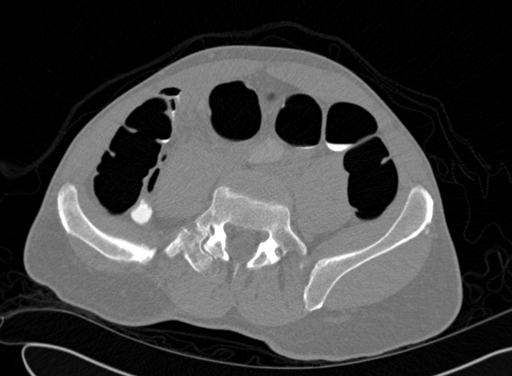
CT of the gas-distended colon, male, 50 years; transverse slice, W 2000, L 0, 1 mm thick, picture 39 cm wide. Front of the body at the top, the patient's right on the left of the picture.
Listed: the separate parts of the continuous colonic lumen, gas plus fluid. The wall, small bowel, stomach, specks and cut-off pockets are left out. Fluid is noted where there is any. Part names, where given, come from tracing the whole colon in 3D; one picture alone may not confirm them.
In pixels: boxes by their left, top, right and bottom edges, outlines as x,y pairs in turn, points as (x, y).
Position: supine, as the fluid layers on the posterior side.
Level: about 3 cm below the top of the iliac crests. Colon lumen: 6 pieces.
1. Cecum near the ascending colon, on the patient's right: outline (154,98,163,100,166,106,162,112,170,122,169,136,154,139,160,145,156,161,141,179,135,201,122,212,111,212,95,192,94,179,100,173,97,167,106,151,111,157,116,155,110,145,120,127,132,134,138,131,127,125,126,120,136,108); 3.4 cm wide; gas, with bright residue at its wall.
2. Cecum, on the patient's right: (l=148, t=169, r=158, b=190); 0.4 cm wide.
3. Sigmoid colon, near the midline: (l=209, t=81, r=260, b=139); 3.6 cm wide.
4. Sigmoid colon, on the patient's left: (l=276, t=94, r=321, b=144); 3.2 cm wide; gas, with bright residue at its wall.
5. Sigmoid colon, on the patient's left: (l=326, t=103, r=376, b=150); 3.0 cm wide; 10% of it is fluid, contrast-tagged, about 1040 HU, up to 8 mm deep, fluid at (l=326, t=141, r=349, b=150).
6. Sigmoid-descending junction, on the patient's left: (l=344, t=137, r=397, b=218); 3.6 cm wide.
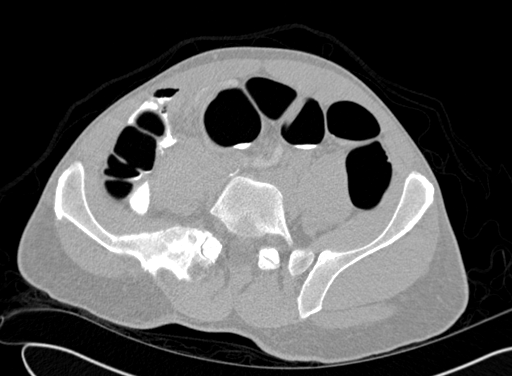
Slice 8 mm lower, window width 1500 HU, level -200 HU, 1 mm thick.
Colon lumen: 8 pieces.
1. Cecum near the ascending colon, on the patient's right: (l=105, t=127, r=155, b=177); 2.5 cm wide; gas, with bright residue at its wall.
2. Cecum, on the patient's right: (l=106, t=181, r=131, b=197); 1.2 cm wide.
3. Upper cecum or lowest ascending colon, on the patient's right: (l=137, t=113, r=163, b=135); 1.3 cm wide; gas, with bright residue at its wall.
4. Sigmoid colon, near the midline: (l=204, t=89, r=260, b=145); 3.8 cm wide; gas-filled; some tagged residue lies along the wall.
5. Sigmoid colon, near the midline: outline (252,78,271,80,287,86,295,92,293,99,278,117,269,117,260,109,246,85); 2.5 cm wide.
6. Sigmoid colon, on the patient's left: (l=282, t=99, r=323, b=143); 2.3 cm wide; gas, with bright residue at its wall.
7. Sigmoid colon, on the patient's left: (l=327, t=101, r=379, b=139); 2.8 cm wide.
8. Sigmoid-descending junction, on the patient's left: (l=346, t=142, r=391, b=208); 3.2 cm wide.
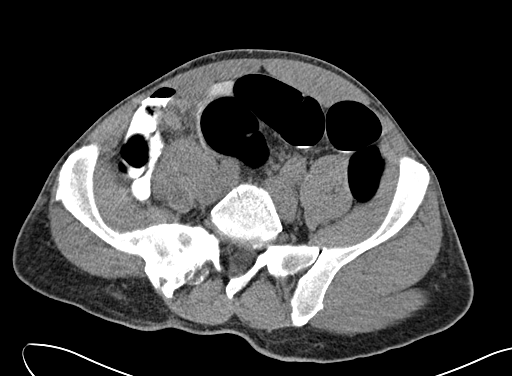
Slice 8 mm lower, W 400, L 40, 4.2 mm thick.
The open lumen of the colon shows in 5 places.
1. Cecum near the ascending colon, on the patient's right: (l=125, t=140, r=144, b=165); 1.4 cm wide.
2. Sigmoid colon, near the midline: outline (221,99,231,99,254,118,256,126,247,129,242,136,245,141,258,134,261,137,265,154,260,161,249,162,233,153,221,151,207,140,202,129,203,114,212,103); 3.4 cm wide.
3. Sigmoid colon, near the midline: outline (250,75,273,79,297,91,300,98,295,112,308,98,314,100,322,115,323,127,319,138,311,144,294,144,261,118,235,90,237,82); 3.1 cm wide.
4. Sigmoid colon, on the patient's left: (l=327, t=102, r=380, b=149); 3.5 cm wide.
5. Sigmoid-descending junction, on the patient's left: (l=349, t=147, r=379, b=197); 2.3 cm wide.